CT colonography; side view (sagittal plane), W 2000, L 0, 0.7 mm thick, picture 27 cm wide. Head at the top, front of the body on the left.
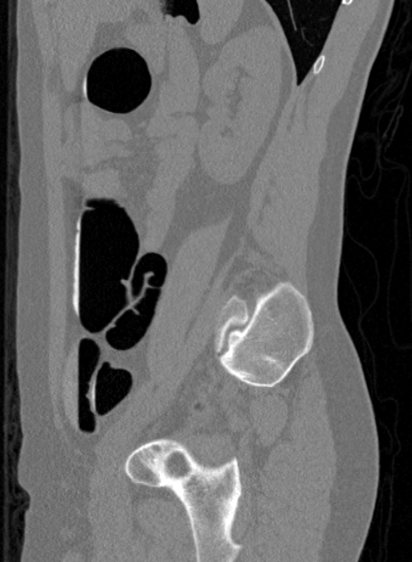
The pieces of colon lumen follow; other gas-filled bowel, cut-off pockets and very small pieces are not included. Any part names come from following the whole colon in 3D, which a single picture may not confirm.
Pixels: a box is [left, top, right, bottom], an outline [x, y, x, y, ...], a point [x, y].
Position: prone, as the fluid layers on the front side.
The plane lies 5 cm left of the midline. Colon lumen: 3 pieces.
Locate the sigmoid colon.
[96, 363, 131, 414], 2.1 cm wide, gas-filled; some tagged residue lies along the wall.
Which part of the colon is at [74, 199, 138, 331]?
Transverse colon, 4.0 cm wide, fluid fills about 10%, tagged (710 HU), up to 5 mm deep, fluid at [74, 221, 81, 313].
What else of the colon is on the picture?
Transverse colon, [83, 49, 150, 112], 4.0 cm wide, under 5% fluid, tagged (470 HU), up to 3 mm deep, fluid at [83, 78, 87, 94].